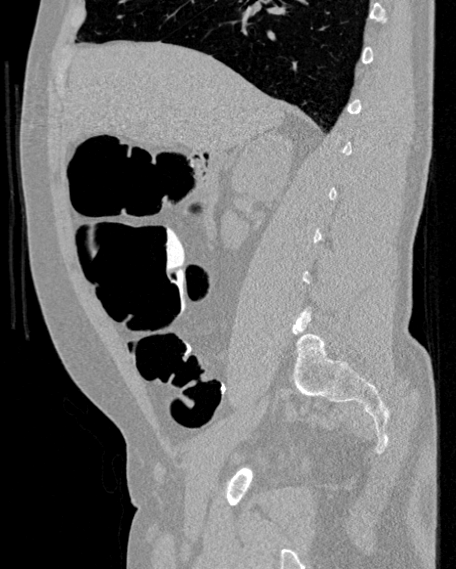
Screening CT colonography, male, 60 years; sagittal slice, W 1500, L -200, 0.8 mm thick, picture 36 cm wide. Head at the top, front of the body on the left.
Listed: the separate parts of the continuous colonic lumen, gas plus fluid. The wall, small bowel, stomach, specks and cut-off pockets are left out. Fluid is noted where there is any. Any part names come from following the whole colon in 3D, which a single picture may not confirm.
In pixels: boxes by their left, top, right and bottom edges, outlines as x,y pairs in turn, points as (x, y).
Position: supine (face up), as the fluid layers on the posterior side.
The plane lies 4 cm right of the midline. The open lumen of the colon shows in 4 places.
1. Colonic loop: (l=67, t=135, r=193, b=216); 5.2 cm wide.
2. Colonic loop: (l=76, t=222, r=184, b=330); 6.7 cm wide; fluid fills about 10%, tagged bright, near 560 HU, up to 16 mm deep, fluid at (l=164, t=228, r=184, b=293) and (l=180, t=299, r=184, b=310).
3. Colonic loop: outline (167,334,173,334,184,345,185,349,180,353,184,362,190,356,195,357,203,370,198,376,202,383,215,380,220,385,220,399,210,418,197,427,176,421,171,405,178,399,191,409,195,400,183,392,194,387,198,380,175,385,172,383,176,375,173,372,165,382,158,377,147,380,137,367,138,342); 3.3 cm wide; gas, with bright residue at its wall.
4. Colonic loop: (l=186, t=265, r=207, b=300); 1.6 cm wide.